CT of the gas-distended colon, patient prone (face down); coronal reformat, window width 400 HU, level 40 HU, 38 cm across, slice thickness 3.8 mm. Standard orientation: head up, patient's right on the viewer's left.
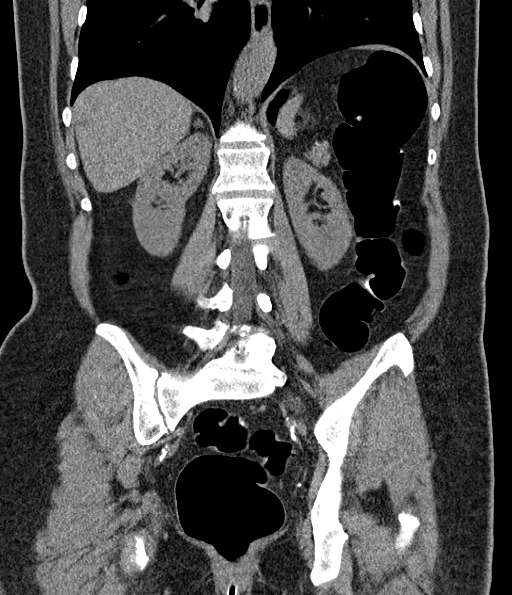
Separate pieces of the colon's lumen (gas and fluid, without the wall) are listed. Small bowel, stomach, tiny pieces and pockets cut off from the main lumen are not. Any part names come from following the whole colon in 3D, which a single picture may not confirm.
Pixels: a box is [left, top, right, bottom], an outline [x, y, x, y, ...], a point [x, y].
The open lumen of the colon shows in 6 places.
Rectum at [177, 456, 282, 557]: 6.0 cm wide, no fluid. Rectosigmoid region at outline [211, 411, 220, 411, 224, 414, 215, 421, 220, 431, 226, 427, 231, 419, 236, 419, 237, 427, 243, 431, 242, 438, 240, 439, 241, 445, 237, 449, 229, 449, 227, 451, 220, 449, 216, 444, 209, 443, 203, 445, 197, 442, 197, 438, 201, 435, 201, 430, 195, 428, 196, 420, 201, 414]: 1.6 cm wide, gas-filled, no fluid. Sigmoid colon, near the midline, at outline [268, 433, 272, 436, 272, 439, 276, 443, 284, 444, 288, 447, 283, 448, 281, 451, 283, 453, 283, 464, 281, 469, 278, 471, 273, 470, 268, 465, 270, 454, 265, 454, 265, 452, 261, 451, 258, 447, 256, 447, 254, 445, 256, 443, 253, 442, 255, 438]: 1.2 cm wide, gas only. Descending colon near the sigmoid colon, on the patient's left, at outline [350, 286, 361, 288, 380, 303, 382, 308, 372, 305, 365, 315, 370, 318, 369, 321, 360, 317, 353, 319, 366, 327, 366, 336, 360, 346, 345, 349, 327, 335, 320, 316, 324, 304, 332, 296]: 2.5 cm wide, gas only. Descending colon near the left colic (splenic) flexure, on the patient's left, at outline [381, 51, 396, 54, 413, 66, 426, 97, 424, 111, 406, 139, 400, 145, 381, 147, 397, 149, 396, 156, 402, 154, 388, 199, 391, 208, 397, 209, 392, 229, 387, 235, 365, 236, 358, 233, 348, 201, 350, 190, 344, 176, 352, 168, 340, 162, 334, 138, 342, 125, 352, 129, 354, 125, 350, 122, 362, 123, 364, 118, 360, 112, 348, 116, 341, 110, 339, 93, 344, 78, 363, 69]: 5.2 cm wide, gas-filled, no fluid. Descending colon, on the patient's left, at [357, 240, 402, 298]: 2.4 cm wide, gas only.